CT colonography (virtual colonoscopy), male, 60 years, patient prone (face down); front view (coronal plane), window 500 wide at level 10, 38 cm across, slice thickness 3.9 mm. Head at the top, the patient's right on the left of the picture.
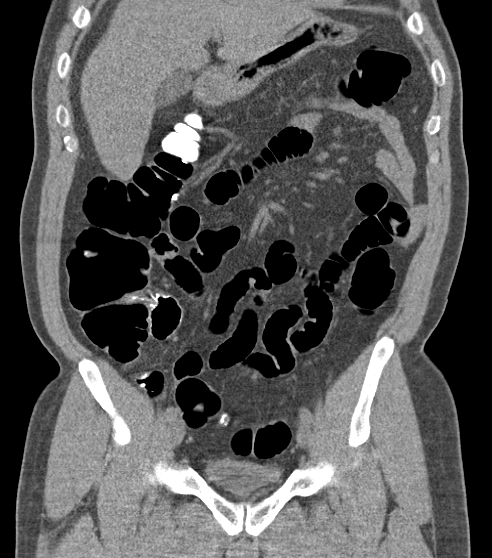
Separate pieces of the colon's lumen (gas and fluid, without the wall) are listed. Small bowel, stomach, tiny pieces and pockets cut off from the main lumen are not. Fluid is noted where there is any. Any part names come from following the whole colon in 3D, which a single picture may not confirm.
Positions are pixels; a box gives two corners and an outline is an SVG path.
11 separate pieces of colon lumen.
Upper cecum or lowest ascending colon, on the patient's right, at x1=68 y1=229 x2=147 y2=308: 3.5 cm wide. Cecum, on the patient's right, at x1=82 y1=305 x2=146 y2=359: 2.8 cm wide. Transverse colon, on the patient's right, at outline M144 167L167 185L172 184L155 167L180 183L173 186L165 209L156 216L159 223L156 232L151 236L144 233L133 236L130 228L120 231L89 218L85 203L89 184L96 178L105 179L98 189L103 192L110 190L112 181L122 184L124 201L128 204L133 203L130 184L143 198L149 199L151 192L134 178Z: 2.7 cm wide, gas-filled; some tagged residue lies along the wall. Transverse colon running into the hepatic flexure, on the patient's right, at outline M179 124L191 127L197 134L195 141L197 143V158L194 161L184 162L176 156L172 157L190 166V172L184 177L156 162V158L161 154L171 155L164 150L163 140L169 134L175 132V127Z: 2.5 cm wide, fluid fills about 70%, tagged bright, near 1120 HU, fluid at x1=162 y1=124 x2=197 y2=162. Sigmoid colon, on the patient's right, at outline M190 379H194L202 383L206 387L209 394H214L217 397L218 406L214 412H209L207 408V398L204 396L195 402L189 409L183 408L177 399V390L183 382Z: 1.8 cm wide. Sigmoid colon, on the patient's right, at x1=187 y1=415 x2=203 y2=426: 0.8 cm wide. Hepatic flexure, on the patient's right, at x1=188 y1=117 x2=200 y2=125: 0.6 cm wide, filled with fluid, tagged (1560 HU). Sigmoid colon, near the midline, at x1=234 y1=432 x2=250 y2=453: 1.3 cm wide. Sigmoid colon, near the midline, at x1=255 y1=425 x2=289 y2=457: 1.9 cm wide. Splenic flexure running into the transverse colon, on the patient's left, at x1=350 y1=51 x2=408 y2=104: 2.8 cm wide. Descending colon, on the patient's left, at x1=350 y1=249 x2=393 y2=307: 2.6 cm wide.